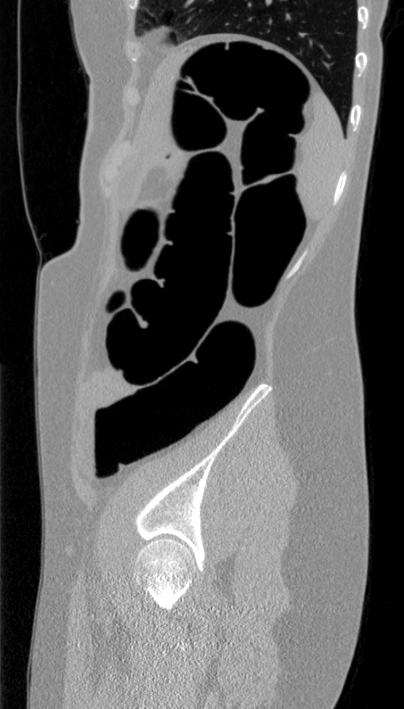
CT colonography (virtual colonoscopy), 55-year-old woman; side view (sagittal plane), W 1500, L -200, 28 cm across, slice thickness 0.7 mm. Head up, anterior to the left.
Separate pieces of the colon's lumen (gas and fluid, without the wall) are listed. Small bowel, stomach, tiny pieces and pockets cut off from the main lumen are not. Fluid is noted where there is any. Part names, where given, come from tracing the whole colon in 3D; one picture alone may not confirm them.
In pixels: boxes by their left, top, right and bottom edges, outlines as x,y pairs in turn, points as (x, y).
Patient prone (lying on the front): fluid settles along the anterior wall.
The plane lies 9 cm left of the midline. Colon lumen: 7 pieces.
1. Colon: outline (230,321,244,325,254,346,253,367,239,392,176,441,130,462,119,461,112,474,98,476,96,472,93,477,83,477,76,463,83,451,79,431,88,413,106,409,140,389,156,385,186,362,197,364,198,348,211,330); 4.3 cm wide; about 10% fluid, not tagged, about 0 HU, up to 15 mm deep, fluid at (l=76, t=411, r=96, b=477).
2. Colon: outline (211,151,227,160,233,188,228,192,233,196,233,205,230,230,225,232,231,237,231,247,223,301,184,359,147,383,130,383,124,371,110,360,108,325,117,313,128,308,141,329,148,327,149,322,132,303,132,288,145,279,164,287,166,280,158,278,154,271,163,248,174,243,165,233,169,215,176,212,173,201,190,160); 4.5 cm wide.
3. Colon: (l=108, t=292, r=123, b=311); 0.8 cm wide.
4. Colon: (l=122, t=211, r=158, b=269); 2.4 cm wide.
5. Colon: (l=172, t=90, r=225, b=149); 3.3 cm wide.
6. Colon: outline (232,42,252,43,279,53,300,69,308,84,300,110,303,125,298,132,287,134,294,140,291,166,249,183,243,182,243,137,247,125,265,109,257,106,243,120,229,117,212,96,197,88,190,75,182,75,186,61,199,50,216,43,224,43,223,48,228,50); 4.5 cm wide.
7. Colon: (l=233, t=174, r=305, b=306); 4.8 cm wide.